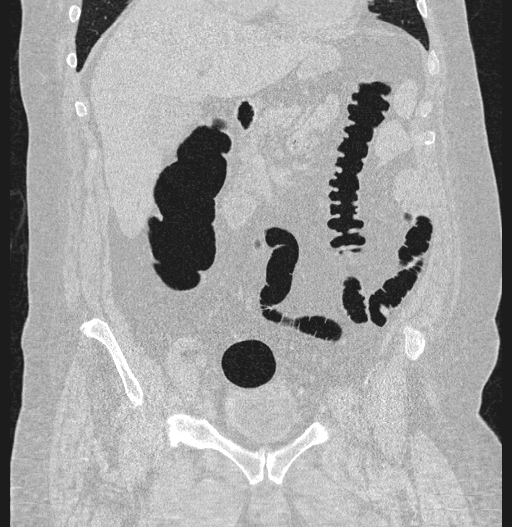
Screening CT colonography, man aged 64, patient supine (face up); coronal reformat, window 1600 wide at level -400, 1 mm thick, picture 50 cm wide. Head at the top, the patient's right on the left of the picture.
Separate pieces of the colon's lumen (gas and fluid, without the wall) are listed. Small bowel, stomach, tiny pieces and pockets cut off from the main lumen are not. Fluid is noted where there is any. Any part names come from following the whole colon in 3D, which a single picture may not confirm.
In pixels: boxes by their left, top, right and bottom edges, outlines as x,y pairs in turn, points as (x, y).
Colon lumen: 3 pieces.
1. Loop of colon, on the patient's right: outline (215,125,220,125,217,129,227,135,230,145,226,152,220,152,226,164,225,175,212,198,214,256,206,269,196,270,199,279,193,287,178,289,169,286,154,265,161,262,152,251,149,220,154,217,160,222,164,217,154,191,163,170,178,160,181,144,198,127,211,129); 5.9 cm wide.
2. Loop of colon, near the midline: (l=222, t=340, r=275, b=387); 4.5 cm wide.
3. Loop of colon, on the patient's left: outline (375,82,389,87,379,94,388,106,380,111,383,119,372,126,355,174,358,188,350,202,356,207,351,218,362,226,346,231,364,242,333,247,330,242,343,233,328,225,341,216,331,214,331,205,342,203,329,196,339,190,329,183,343,171,336,163,345,156,338,149,349,137,345,128,356,123,348,117,348,106,358,105,352,95,360,85); 2.6 cm wide.